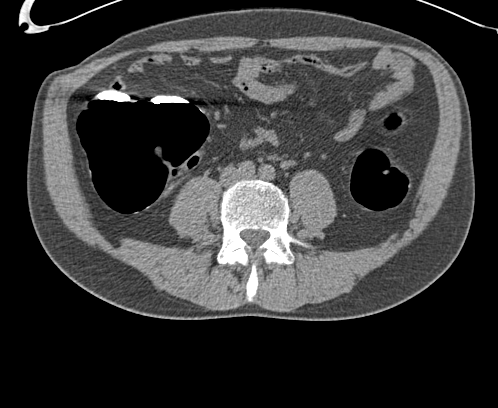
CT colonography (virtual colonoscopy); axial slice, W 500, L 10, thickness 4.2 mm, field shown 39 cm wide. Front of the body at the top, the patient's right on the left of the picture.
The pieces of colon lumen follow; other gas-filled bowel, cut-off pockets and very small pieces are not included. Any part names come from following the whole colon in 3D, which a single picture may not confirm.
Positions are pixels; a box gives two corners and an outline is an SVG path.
Position: prone (face down), as the fluid layers on the front side.
Level: at the top of the iliac crests. The open lumen of the colon shows in 2 places.
1. Cecum near the ascending colon, on the patient's right: outline M110 90L125 93L136 103H149L159 96L179 97L195 107L207 122L203 140L176 165L167 159L163 144L151 148L150 157L166 170L164 183L151 202L129 212L112 207L98 191L77 127L83 112L97 118L102 115L103 109L89 104L99 93Z; 5.0 cm wide; fluid fills about 5%, tagged bright, near 1050 HU, up to 11 mm deep, fluid at x1=95 y1=90 x2=135 y2=103 and x1=150 y1=96 x2=187 y2=105.
2. Descending colon near the sigmoid colon, on the patient's left: x1=351 y1=151 x2=407 y2=209; 2.7 cm wide; gas-filled, no fluid.
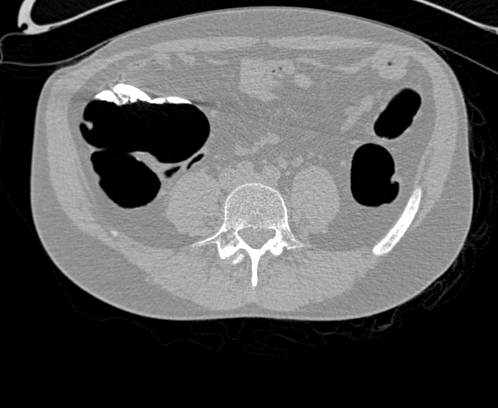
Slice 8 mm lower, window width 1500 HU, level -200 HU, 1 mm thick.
The open lumen of the colon shows in 3 places.
1. Cecum, on the patient's right: outline M118 84L134 86L152 99L187 100L205 116L209 127L202 145L179 161H160L147 150L127 153L143 163L160 183L151 200L133 207L115 202L100 185L101 177L91 157L105 149L89 143L80 128L81 124L89 131L93 128V122L84 118L87 105L99 93Z; 5.0 cm wide; 10% of it is fluid, contrast-tagged, about 1300 HU, fluid at x1=94 y1=84 x2=189 y2=106.
2. Sigmoid-descending junction, on the patient's left: x1=351 y1=144 x2=397 y2=205; 3.2 cm wide; gas only.
3. Sigmoid-descending junction, on the patient's left: outline M406 89L416 93L420 99L418 108L412 116L409 125L395 137L389 138L378 135L374 126L381 113L393 98Z; 2.2 cm wide; filled with gas.
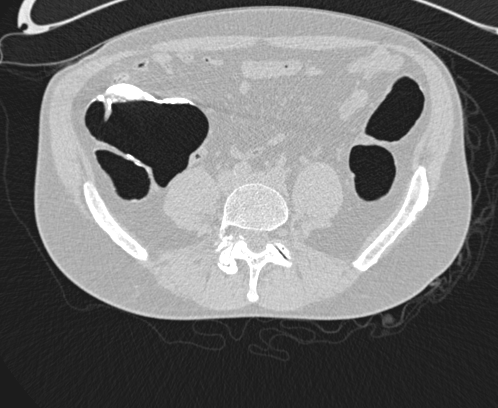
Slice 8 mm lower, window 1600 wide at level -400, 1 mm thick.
4 separate pieces of colon lumen.
1. Cecum, on the patient's right: outline M122 83L158 100L186 99L206 118L207 131L202 141L188 155L186 166L164 186L156 181L151 166L97 138L86 125L93 99Z; 5.3 cm wide; about 15% fluid, contrast-tagged, about 1240 HU, fluid at x1=93 y1=83 x2=191 y2=104.
2. Cecum, on the patient's right: outline M97 151H108L143 168L149 181L146 193L139 198L122 197L118 193L110 175L98 161Z; 2.5 cm wide; gas-filled; some tagged residue lies along the wall.
3. Sigmoid-descending junction, on the patient's left: x1=350 y1=145 x2=394 y2=200; 3.1 cm wide; gas-filled, no fluid.
4. Sigmoid colon near the descending colon, on the patient's left: outline M403 77L416 83L423 96L420 113L398 139L390 141L376 138L366 132L369 120L391 92L394 84Z; 3.0 cm wide; gas only.